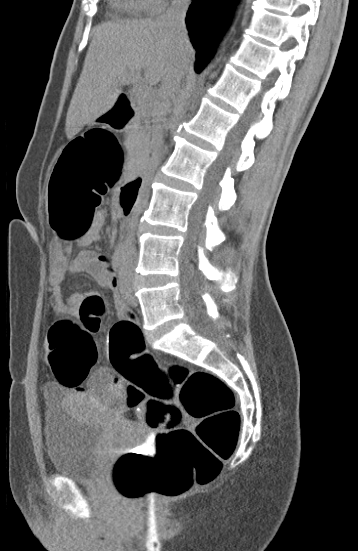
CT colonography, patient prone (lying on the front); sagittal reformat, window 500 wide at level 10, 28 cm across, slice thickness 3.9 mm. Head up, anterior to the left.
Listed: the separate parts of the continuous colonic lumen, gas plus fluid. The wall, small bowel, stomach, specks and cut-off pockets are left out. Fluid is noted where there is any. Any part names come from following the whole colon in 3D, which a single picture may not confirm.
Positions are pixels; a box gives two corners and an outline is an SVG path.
The plane lies in the midline. 7 separate pieces of colon lumen.
1. Transverse colon: x1=48 y1=322 x2=96 y2=385; 3.0 cm wide.
2. Transverse colon: outline M94 129L103 130L115 139L120 167L111 184L102 181L104 193L94 186L89 189L99 202L82 233L67 238L51 224L49 185L69 143L78 137L86 141V133Z; 3.7 cm wide.
3. Sigmoid colon: outline M122 322L136 327L143 343L141 348L131 351L126 356V361L131 363L143 357H149L155 370L163 378L168 390L167 395L151 393L125 376L112 363L110 333L115 325Z; 2.3 cm wide.
4. Rectum: outline M181 430L188 432L220 463L217 473L200 482L197 468L191 464V482L180 492L166 494L150 489L136 496L123 493L115 477L120 460L135 452L154 460L158 453L157 435Z; 3.3 cm wide; gas, with bright residue at its wall.
5. Sigmoid colon: x1=173 y1=370 x2=185 y2=381; 0.7 cm wide.
6. Sigmoid colon: x1=181 y1=373 x2=233 y2=416; 3.0 cm wide.
7. Rectosigmoid region: x1=197 y1=412 x2=238 y2=457; 2.6 cm wide.